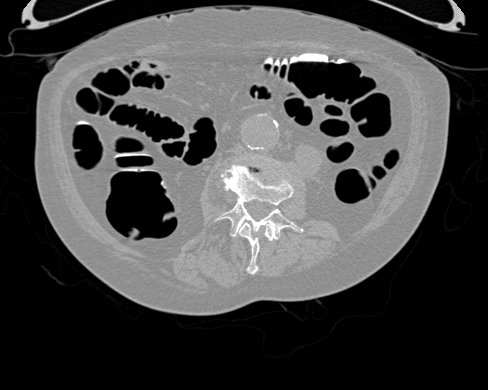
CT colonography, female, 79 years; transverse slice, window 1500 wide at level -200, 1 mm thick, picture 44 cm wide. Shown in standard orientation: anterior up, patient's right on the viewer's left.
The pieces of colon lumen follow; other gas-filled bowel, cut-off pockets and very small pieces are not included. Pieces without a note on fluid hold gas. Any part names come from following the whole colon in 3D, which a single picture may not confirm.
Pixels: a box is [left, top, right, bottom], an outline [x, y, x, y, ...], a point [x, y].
Position: prone (lying on the front), as the fluid layers on the front side.
Height: about 4 cm above the top of the iliac crests. 9 separate pieces of colon lumen.
Transverse colon running into the hepatic flexure, on the patient's right, at [73, 125, 101, 168]: 2.1 cm wide, gas, with bright residue at its wall. Ascending colon near the cecum, on the patient's right, at [106, 172, 176, 239]: 4.8 cm wide, gas-filled; some tagged residue lies along the wall. Cecum, on the patient's right, at [116, 138, 142, 151]: 1.2 cm wide. Cecum near the ascending colon, on the patient's right, at [116, 156, 152, 166]: 0.8 cm wide, gas, with bright residue at its wall. Transverse colon, on the patient's left, at outline [308, 53, 351, 63, 359, 69, 358, 76, 371, 79, 374, 87, 350, 103, 348, 98, 343, 101, 336, 100, 333, 96, 327, 98, 325, 92, 307, 97, 288, 79, 289, 65, 285, 66, 283, 76, 280, 75, 280, 66, 275, 71, 272, 64, 269, 68, 265, 67, 269, 58, 281, 61]: 3.7 cm wide, about 20% fluid, contrast-tagged, about 890 HU, fluid at outline [308, 53, 322, 54, 327, 56, 329, 59, 333, 60, 343, 59, 345, 60, 345, 62, 339, 64, 333, 62, 296, 62, 291, 63, 290, 65, 283, 64, 281, 68, 280, 66, 276, 65, 274, 67, 272, 64, 266, 64, 266, 60, 269, 58, 273, 61, 281, 61, 284, 59, 289, 59, 294, 56, 299, 56]. Descending colon, on the patient's left, at [335, 169, 368, 202]: 2.6 cm wide. Transverse colon, on the patient's left, at [351, 93, 390, 136]: 2.5 cm wide. Descending colon, on the patient's left, at [373, 166, 385, 178]: 0.8 cm wide. Descending colon, on the patient's left, at [384, 150, 398, 168]: 1.1 cm wide.
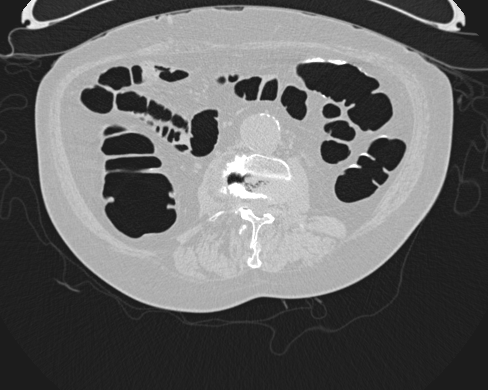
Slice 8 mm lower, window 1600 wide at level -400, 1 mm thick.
Colon lumen: 5 pieces.
Cecum, on the patient's right, at [102, 133, 153, 154]: 1.8 cm wide. Ascending colon near the cecum, on the patient's right, at [103, 157, 175, 237]: 4.7 cm wide. Cecum, on the patient's right, at [105, 127, 122, 134]: 0.5 cm wide. Transverse colon, on the patient's left, at outline [314, 58, 344, 61, 374, 79, 378, 86, 370, 93, 381, 93, 387, 97, 391, 106, 389, 118, 376, 129, 364, 130, 348, 114, 348, 110, 355, 106, 354, 102, 345, 105, 345, 98, 336, 101, 319, 90, 309, 88, 297, 68]: 3.4 cm wide, fluid fills about 5%, contrast-tagged, about 450 HU, up to 5 mm deep, fluid at [305, 58, 327, 63] and [328, 60, 345, 65]. Descending colon, on the patient's left, at outline [381, 138, 396, 139, 404, 144, 404, 151, 398, 163, 390, 170, 381, 167, 387, 177, 380, 184, 372, 178, 371, 182, 376, 188, 369, 195, 353, 201, 341, 200, 335, 191, 338, 177, 344, 175, 347, 169, 360, 169, 362, 166, 357, 163, 360, 156, 374, 161, 376, 158, 368, 150, 374, 141]: 2.7 cm wide, gas-filled; some tagged residue lies along the wall.
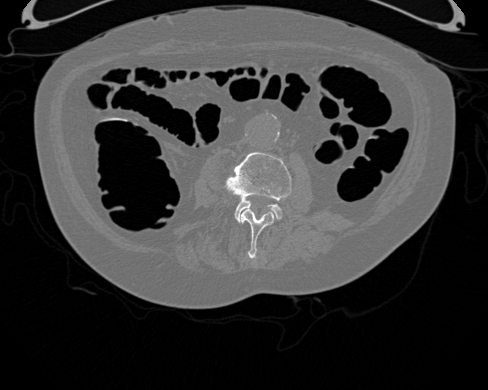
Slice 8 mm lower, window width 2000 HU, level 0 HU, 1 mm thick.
The open lumen of the colon shows in 3 places.
Stretch from the ascending colon to the cecum, on the patient's right, at [95, 118, 179, 230]: 5.3 cm wide. Transverse colon, on the patient's left, at outline [334, 66, 352, 68, 377, 84, 378, 90, 385, 96, 390, 107, 389, 117, 384, 123, 366, 126, 349, 116, 354, 108, 345, 106, 343, 97, 334, 96, 321, 83, 321, 75]: 3.2 cm wide. Descending colon, on the patient's left, at outline [401, 128, 407, 131, 407, 139, 394, 167, 389, 172, 380, 169, 380, 181, 363, 197, 354, 200, 343, 199, 338, 192, 339, 180, 347, 169, 355, 168, 354, 162, 358, 157, 371, 160, 365, 153, 365, 146, 368, 140, 379, 138, 380, 136, 374, 132, 382, 129, 392, 133]: 2.8 cm wide.